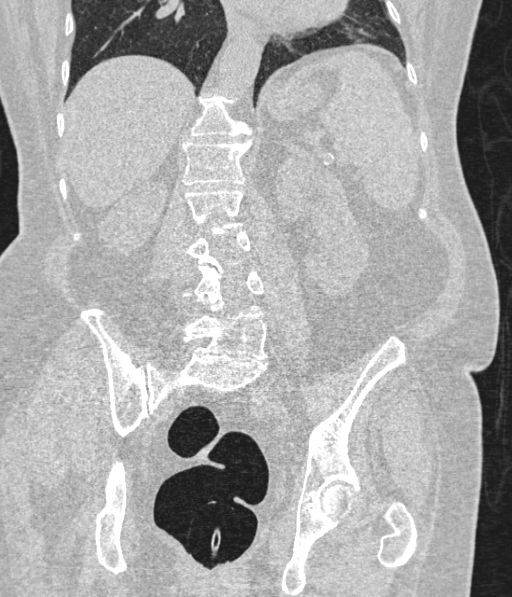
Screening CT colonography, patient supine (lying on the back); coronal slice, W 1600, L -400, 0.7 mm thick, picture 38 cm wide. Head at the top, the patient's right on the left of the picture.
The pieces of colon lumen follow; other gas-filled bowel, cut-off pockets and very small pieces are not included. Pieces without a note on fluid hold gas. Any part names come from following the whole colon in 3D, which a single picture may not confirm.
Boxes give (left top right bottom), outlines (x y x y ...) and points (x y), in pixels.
The open lumen of the colon shows in 2 places.
Colon at outline (231 432 248 435 256 444 266 464 267 482 265 494 256 503 237 495 232 498 256 519 247 548 237 557 209 568 156 524 155 501 161 486 175 474 199 466 222 471 225 464 210 459 209 454): 5.5 cm wide. Colon at (168 406 218 456): 2.9 cm wide.